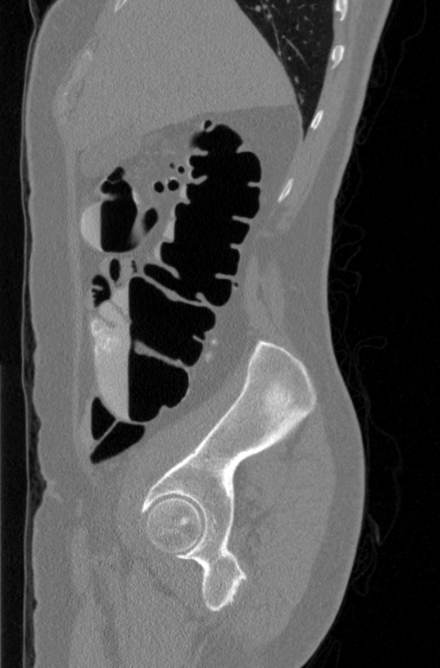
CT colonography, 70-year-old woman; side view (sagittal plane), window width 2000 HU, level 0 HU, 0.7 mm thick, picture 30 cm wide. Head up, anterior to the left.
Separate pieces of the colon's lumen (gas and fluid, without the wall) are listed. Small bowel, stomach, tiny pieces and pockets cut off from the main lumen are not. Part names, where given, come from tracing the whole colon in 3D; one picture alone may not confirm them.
In pixels: boxes by their left, top, right and bottom edges, outlines as x,y pairs in turn, points as (x, y).
The fluid lies against the anterior wall of the bowel, so the patient is prone (lying on the front).
The plane lies 8 cm right of the midline. The open lumen of the colon shows in 5 places.
1. Transverse colon: (l=79, t=180, r=135, b=251); 3.2 cm wide; about 35% fluid, contrast-tagged, about 240 HU, up to 17 mm deep, fluid at (l=79, t=201, r=103, b=251).
2. Cecum: outline (121,324,128,329,129,350,182,369,187,377,185,392,176,404,162,404,147,420,121,418,98,392,93,360,98,343,96,330); 4.3 cm wide; 50% of it is fluid, contrast-tagged, about 280 HU, up to 26 mm deep, fluid at (l=93, t=324, r=130, b=419).
3. Ascending colon near the cecum: outline (134,278,152,285,175,303,206,307,213,314,213,324,202,332,203,337,191,336,201,344,193,363,161,353,137,337,132,338,133,320,129,309,125,312,106,310,105,303,111,302,112,294,120,290,125,281); 3.4 cm wide; 10% of it is fluid, tagged bright, near 240 HU, up to 17 mm deep, fluid at (l=105, t=281, r=129, b=312).
4. Right colic (hepatic) flexure running into the ascending colon: outline (218,126,236,134,240,144,234,151,252,153,259,166,258,181,246,183,258,189,255,213,231,216,248,225,242,240,228,246,238,254,235,272,213,274,230,282,229,296,219,305,201,291,194,294,197,299,186,298,145,272,151,265,181,278,174,266,152,255,157,243,175,240,163,233,177,220,176,206,191,203,180,196,183,185,208,178,206,173,194,177,190,160,209,153,195,139); 4.0 cm wide; 5% of it is fluid, tagged (230 HU), up to 9 mm deep, fluid at (l=180, t=184, r=187, b=197), (l=163, t=221, r=175, b=239) and (l=152, t=243, r=162, b=260).
5. Transverse colon: (l=145, t=209, r=156, b=229); 0.8 cm wide; gas only.